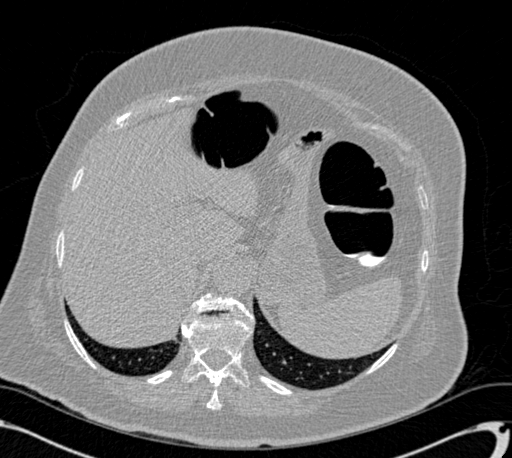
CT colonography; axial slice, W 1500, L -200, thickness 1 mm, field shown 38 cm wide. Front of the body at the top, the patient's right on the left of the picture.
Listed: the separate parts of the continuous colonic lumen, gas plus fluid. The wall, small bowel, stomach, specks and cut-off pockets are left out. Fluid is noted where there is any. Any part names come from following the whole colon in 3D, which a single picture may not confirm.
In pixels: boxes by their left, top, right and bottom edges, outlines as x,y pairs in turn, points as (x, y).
The fluid lies against the back wall of the bowel, so the patient is supine (face up).
The slice lies about 15 cm above the top of the iliac crests. The open lumen of the colon shows in 3 places.
1. Loop of colon, near the midline: (l=192, t=91, r=276, b=167); 4.2 cm wide.
2. Loop of colon, on the patient's left: (l=320, t=142, r=392, b=207); 4.1 cm wide.
3. Loop of colon, on the patient's left: (l=325, t=212, r=392, b=266); 3.5 cm wide; 15% of it is fluid, tagged bright, near 860 HU, up to 12 mm deep, fluid at (l=344, t=251, r=384, b=266).